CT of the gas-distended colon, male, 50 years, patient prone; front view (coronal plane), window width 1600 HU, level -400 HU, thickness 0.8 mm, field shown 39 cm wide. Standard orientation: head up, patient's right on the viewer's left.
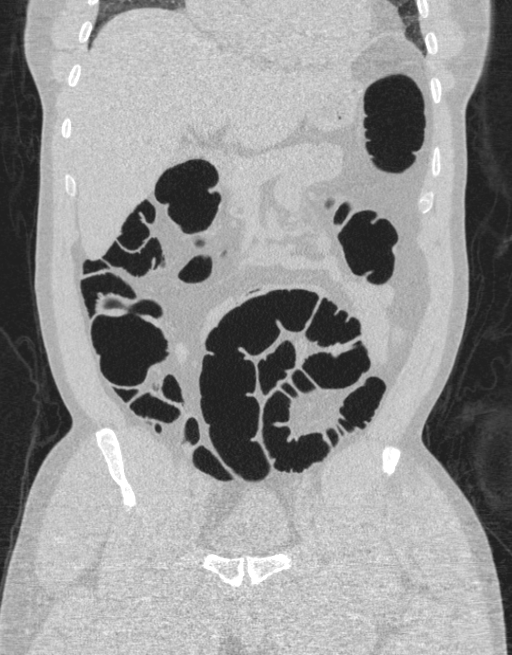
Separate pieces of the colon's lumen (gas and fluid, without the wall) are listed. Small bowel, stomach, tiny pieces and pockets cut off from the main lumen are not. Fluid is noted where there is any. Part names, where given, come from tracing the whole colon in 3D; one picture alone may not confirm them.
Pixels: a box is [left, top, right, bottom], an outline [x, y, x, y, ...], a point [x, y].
Colon lumen: 12 pieces.
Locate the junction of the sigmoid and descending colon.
Sigmoid colon near the descending colon, near the midline, outline [277, 392, 288, 399, 288, 415, 287, 420, 276, 420, 271, 424, 279, 429, 287, 427, 289, 433, 285, 441, 289, 443, 293, 439, 297, 442, 301, 436, 320, 434, 321, 440, 327, 445, 325, 455, 312, 461, 301, 471, 293, 470, 292, 467, 288, 471, 276, 468, 276, 458, 270, 454, 264, 441, 264, 408], 2.1 cm wide; on the patient's left, outline [369, 378, 377, 378, 382, 381, 384, 384, 383, 392, 369, 420, 365, 419, 362, 421, 364, 424, 362, 428, 358, 425, 353, 425, 351, 429, 347, 430, 339, 420, 347, 420, 340, 412, 340, 408, 344, 406, 346, 398, 358, 388, 364, 386], 2.2 cm wide.
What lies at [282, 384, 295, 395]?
Sigmoid colon, 0.5 cm wide.
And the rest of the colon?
Cecum, on the patient's right, [92, 301, 167, 385], 4.4 cm wide.
Transverse colon near the hepatic flexure, on the patient's right, [155, 160, 219, 232], 3.3 cm wide.
Sigmoid colon, across the midline, outline [278, 290, 311, 292, 317, 300, 300, 330, 288, 329, 276, 318, 274, 323, 279, 331, 268, 346, 257, 353, 250, 353, 243, 346, 236, 348, 254, 368, 253, 391, 244, 394, 254, 398, 258, 405, 256, 430, 249, 440, 259, 445, 268, 467, 262, 477, 249, 479, 229, 466, 214, 446, 211, 424, 205, 420, 201, 406, 200, 377, 204, 358, 215, 355, 206, 345, 209, 334, 224, 316, 250, 299], 3.7 cm wide.
Sigmoid colon, on the patient's left, outline [297, 370, 302, 372, 313, 387, 311, 387, 307, 391, 302, 391, 296, 385, 293, 380, 293, 375], 0.9 cm wide.
Sigmoid colon, on the patient's left, outline [357, 342, 360, 342, 359, 344, 365, 350, 369, 364, 365, 370, 361, 371, 357, 379, 348, 385, 323, 387, 303, 368, 306, 360, 314, 354, 329, 353, 332, 358, 336, 359, 340, 354, 356, 348], 2.3 cm wide.
Sigmoid colon, on the patient's left, outline [324, 298, 335, 306, 334, 316, 343, 311, 346, 314, 345, 323, 352, 317, 357, 321, 359, 325, 358, 334, 344, 342, 336, 341, 327, 345, 320, 345, 318, 340, 312, 340, 307, 337, 306, 332], 2.3 cm wide.
Transverse colon, on the patient's left, [334, 204, 347, 222], 0.7 cm wide.
Transverse colon, on the patient's left, [339, 211, 396, 283], 3.5 cm wide.
Left colic (splenic) flexure running into the transverse colon, on the patient's left, [364, 75, 424, 171], 4.3 cm wide.